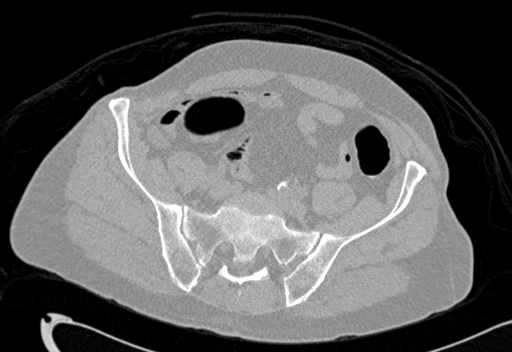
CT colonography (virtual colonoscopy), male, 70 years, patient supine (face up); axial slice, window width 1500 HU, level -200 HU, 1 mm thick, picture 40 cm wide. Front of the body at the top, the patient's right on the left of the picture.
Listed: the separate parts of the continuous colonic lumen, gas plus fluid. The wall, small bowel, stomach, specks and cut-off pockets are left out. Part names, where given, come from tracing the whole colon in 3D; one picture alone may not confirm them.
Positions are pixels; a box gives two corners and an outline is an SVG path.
Height: about 6 cm below the top of the iliac crests. Colon lumen: 2 pieces.
1. Cecum, on the patient's right: x1=185 y1=98 x2=243 y2=133; 2.6 cm wide; gas-filled, no fluid.
2. Junction of the sigmoid and descending colon, on the patient's left: x1=356 y1=126 x2=388 y2=174; 2.4 cm wide; no fluid.
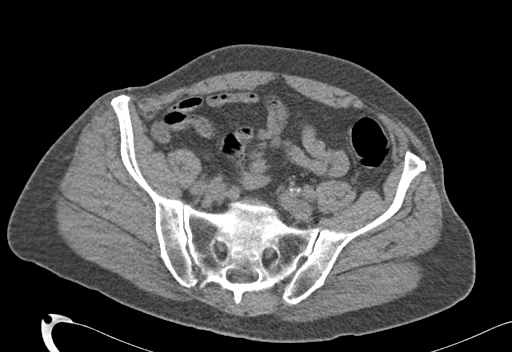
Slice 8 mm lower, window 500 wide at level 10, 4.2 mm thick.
One piece of colon lumen.
1. Sigmoid colon near the descending colon, on the patient's left: x1=353 y1=119 x2=385 y2=155; 2.2 cm wide; gas only.
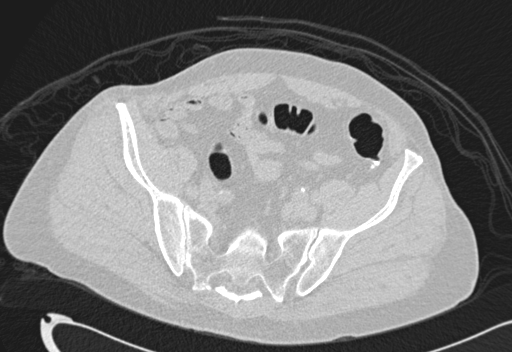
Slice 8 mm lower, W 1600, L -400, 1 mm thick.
3 separate pieces of colon lumen.
1. Sigmoid colon, on the patient's right: x1=210 y1=153 x2=230 y2=178; 1.4 cm wide; gas only.
2. Sigmoid colon, on the patient's left: x1=275 y1=104 x2=311 y2=132; 1.3 cm wide; no fluid.
3. Sigmoid colon near the descending colon, on the patient's left: x1=349 y1=114 x2=382 y2=158; 1.9 cm wide; gas-filled, no fluid.